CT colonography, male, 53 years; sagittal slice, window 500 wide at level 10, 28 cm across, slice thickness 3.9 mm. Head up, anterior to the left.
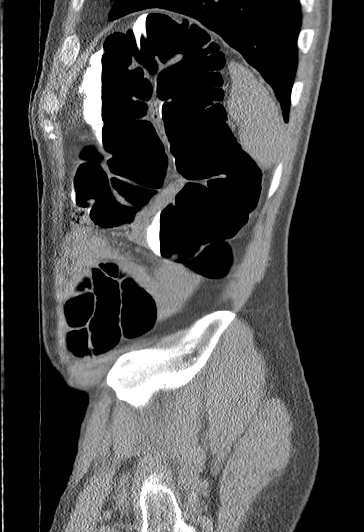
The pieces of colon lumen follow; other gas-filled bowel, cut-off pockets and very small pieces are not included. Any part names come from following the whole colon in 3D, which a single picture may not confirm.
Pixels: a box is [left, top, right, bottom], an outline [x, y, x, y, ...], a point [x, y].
The fluid lies against the anterior wall of the bowel, so the patient is prone (lying on the front).
The plane lies 11 cm left of the midline. The open lumen of the colon shows in 6 places.
1. Colon: outline [82, 165, 98, 166, 101, 169, 106, 180, 106, 189, 112, 199, 125, 208, 135, 210, 128, 220, 114, 225, 101, 225, 95, 222, 91, 217, 91, 210, 97, 203, 96, 198, 83, 195, 75, 185, 75, 177]; 2.3 cm wide; filled with gas.
2. Colon: outline [114, 34, 125, 38, 130, 57, 125, 69, 140, 70, 142, 79, 150, 85, 150, 94, 147, 99, 130, 96, 131, 101, 144, 104, 143, 115, 102, 123, 150, 123, 166, 158, 158, 187, 111, 171, 109, 161, 114, 154, 99, 141, 97, 130, 84, 116, 84, 75, 91, 66, 91, 57]; 3.9 cm wide; about 20% fluid, tagged (830 HU), up to 20 mm deep, fluid at [81, 48, 106, 142].
3. Colon: [83, 150, 99, 159]; 0.6 cm wide; gas-filled, no fluid.
4. Colon: outline [113, 178, 132, 187, 147, 191, 154, 191, 147, 198, 144, 204, 137, 204, 129, 201, 114, 186, 112, 180]; 1.2 cm wide; filled with gas.
5. Colon: outline [143, 14, 167, 16, 180, 27, 186, 21, 187, 31, 193, 25, 207, 35, 202, 50, 217, 46, 204, 55, 223, 55, 222, 67, 206, 71, 221, 78, 211, 87, 222, 97, 202, 109, 222, 106, 225, 119, 219, 124, 260, 171, 257, 198, 244, 223, 231, 236, 199, 242, 190, 254, 157, 254, 148, 228, 158, 212, 176, 207, 187, 184, 209, 190, 210, 181, 228, 175, 188, 178, 178, 170, 163, 118, 164, 103, 174, 98, 159, 97, 158, 81, 186, 55, 177, 51, 163, 61, 154, 53, 151, 69, 135, 37, 138, 59, 128, 35]; 4.5 cm wide; 5% of it is fluid, tagged (920 HU), up to 12 mm deep, fluid at [133, 14, 148, 45] and [147, 212, 161, 254].
6. Colon: outline [220, 243, 223, 243, 227, 247, 229, 256, 229, 262, 221, 274, 217, 276, 205, 275, 187, 263, 196, 259, 206, 248, 219, 245]; 2.2 cm wide; gas only.